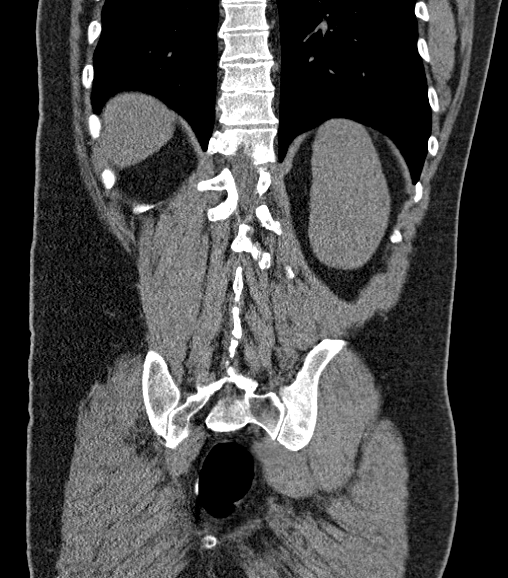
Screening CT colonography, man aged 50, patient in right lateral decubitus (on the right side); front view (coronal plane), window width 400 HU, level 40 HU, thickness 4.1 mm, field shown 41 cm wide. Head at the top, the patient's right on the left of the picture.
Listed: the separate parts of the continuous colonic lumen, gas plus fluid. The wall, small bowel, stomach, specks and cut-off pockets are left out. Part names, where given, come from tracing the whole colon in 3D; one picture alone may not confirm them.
Boxes give (left top right bottom), outlines (x y x y ...) and points (x y), in pixels.
Colon lumen: one piece.
1. Rectum near the sigmoid colon, near the midline: (196 445 251 513); 3.8 cm wide; under 5% fluid, tagged bright, near 240 HU, up to 3 mm deep, fluid at (196 482 199 495).